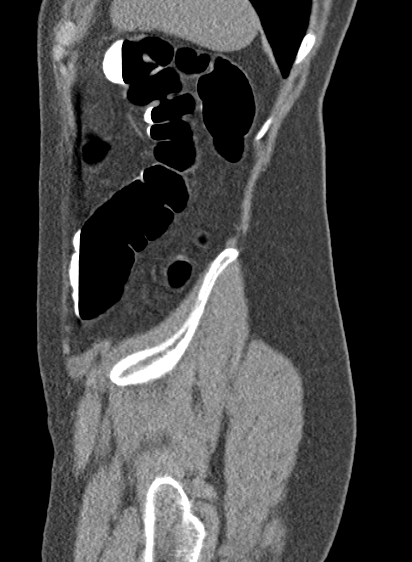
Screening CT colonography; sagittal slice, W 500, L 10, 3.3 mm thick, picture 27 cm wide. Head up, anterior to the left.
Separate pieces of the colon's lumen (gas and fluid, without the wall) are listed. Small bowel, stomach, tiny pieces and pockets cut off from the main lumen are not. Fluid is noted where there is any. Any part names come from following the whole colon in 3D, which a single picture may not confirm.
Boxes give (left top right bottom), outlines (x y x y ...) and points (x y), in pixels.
The fluid lies against the anterior wall of the bowel, so the patient is prone (face down).
The plane lies 10 cm left of the midline. The open lumen of the colon shows in 7 places.
1. Transverse colon: outline (154 167 179 176 184 187 183 206 175 209 163 202 161 206 169 210 171 218 161 233 149 239 142 231 145 244 139 250 131 241 125 243 132 261 118 296 100 312 82 316 75 309 71 280 75 235 118 193 136 181 146 185 145 170); 3.7 cm wide; fluid fills about 5%, contrast-tagged, about 800 HU, up to 7 mm deep, fluid at (71 232 81 313).
2. Transverse colon: (86 145 102 155); 0.6 cm wide.
3. Left colic (splenic) flexure: outline (149 39 158 39 169 46 171 49 170 59 163 63 143 48 139 54 140 60 153 67 133 81 124 83 112 81 104 71 105 57 111 47 118 41 141 45 143 41); 2.4 cm wide; about 35% fluid, tagged bright, near 980 HU, up to 14 mm deep, fluid at (104 41 124 83).
4. Left colic (splenic) flexure running into the transverse colon: outline (163 71 172 72 177 80 176 89 168 91 164 98 172 101 188 95 192 101 190 110 177 118 186 125 192 150 191 161 182 169 159 160 156 155 156 148 162 142 173 142 175 139 171 136 154 138 147 130 176 121 173 118 159 119 152 124 147 121 146 112 150 107 159 107 162 97 154 96 147 101 137 102 129 95 134 85); 1.7 cm wide; a little fluid, tagged (900 HU), up to 6 mm deep, fluid at (145 108 153 124).
5. Junction of the sigmoid and descending colon: (170 263 188 282); 1.1 cm wide.
6. Descending colon running into the left colic (splenic) flexure: (177 50 207 70); 1.1 cm wide.
7. Descending colon near the left colic (splenic) flexure: outline (219 61 228 62 243 75 253 103 250 123 238 137 241 147 235 160 225 156 217 146 206 124 204 100 199 93 200 79 211 74); 3.3 cm wide.